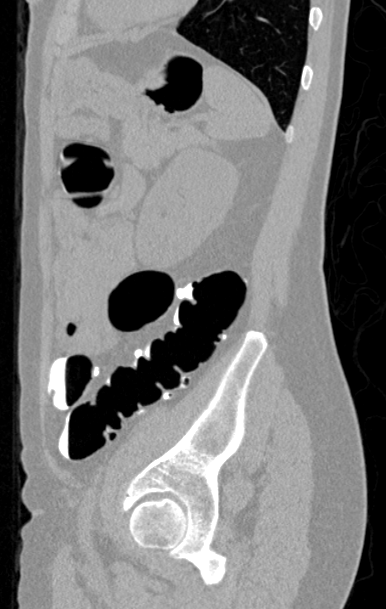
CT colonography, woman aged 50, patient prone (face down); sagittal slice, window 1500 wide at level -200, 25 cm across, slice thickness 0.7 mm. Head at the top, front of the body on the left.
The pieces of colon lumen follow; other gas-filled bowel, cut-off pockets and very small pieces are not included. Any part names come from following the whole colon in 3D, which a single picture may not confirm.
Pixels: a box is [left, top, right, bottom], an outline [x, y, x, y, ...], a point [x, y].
The plane lies 6 cm left of the midline. The open lumen of the colon shows in 5 places.
Sigmoid colon at [49, 356, 91, 406]: 2.4 cm wide, about 45% fluid, contrast-tagged, about 970 HU, up to 14 mm deep, fluid at [49, 357, 69, 406]. Stretch from the sigmoid colon to the descending colon at outline [224, 271, 234, 272, 245, 291, 210, 355, 188, 371, 173, 364, 177, 386, 155, 381, 159, 398, 137, 401, 128, 416, 118, 410, 120, 427, 106, 423, 99, 448, 66, 457, 59, 445, 68, 413, 87, 402, 95, 406, 118, 367, 135, 371, 137, 350, 183, 327, 181, 303, 197, 300, 178, 297, 178, 289]: 3.0 cm wide, 5% of it is fluid, tagged (1000 HU), up to 9 mm deep, fluid at [177, 284, 195, 299], [135, 345, 151, 356] and [59, 413, 71, 457]. Transverse colon at [62, 143, 113, 191]: 2.3 cm wide, no fluid. Transverse colon at [73, 196, 101, 207]: 0.7 cm wide, no fluid. Sigmoid colon at [109, 271, 173, 331]: 3.3 cm wide, no fluid.